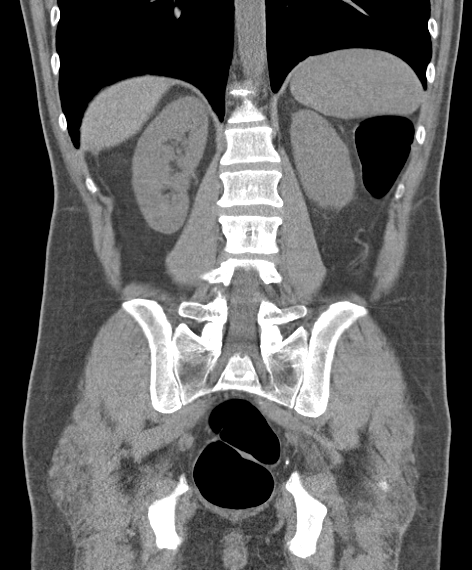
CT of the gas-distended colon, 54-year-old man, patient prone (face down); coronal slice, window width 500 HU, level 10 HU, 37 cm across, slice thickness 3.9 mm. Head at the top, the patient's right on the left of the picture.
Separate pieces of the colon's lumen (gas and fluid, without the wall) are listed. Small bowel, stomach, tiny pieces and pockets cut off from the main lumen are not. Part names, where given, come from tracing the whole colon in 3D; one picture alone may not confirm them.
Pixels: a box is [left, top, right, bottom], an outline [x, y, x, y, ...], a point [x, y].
The open lumen of the colon shows in 3 places.
1. Rectum, near the midline: [194, 443, 272, 508]; 4.1 cm wide; gas-filled, no fluid.
2. Loop of colon, near the midline: outline [231, 401, 246, 402, 260, 414, 278, 443, 278, 454, 274, 461, 263, 462, 251, 452, 223, 439, 223, 425, 218, 430, 214, 429, 211, 423, 213, 413, 221, 405]; 3.1 cm wide; gas only.
3. Loop of colon, on the patient's left: [356, 118, 412, 194]; 4.0 cm wide; gas only.